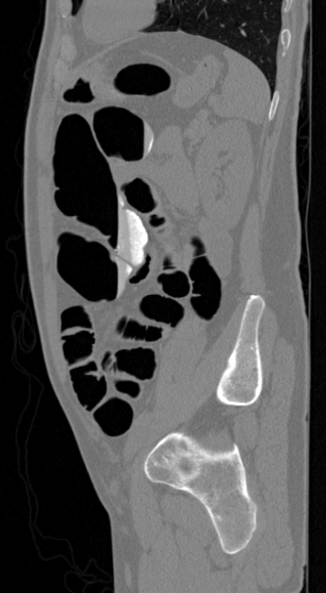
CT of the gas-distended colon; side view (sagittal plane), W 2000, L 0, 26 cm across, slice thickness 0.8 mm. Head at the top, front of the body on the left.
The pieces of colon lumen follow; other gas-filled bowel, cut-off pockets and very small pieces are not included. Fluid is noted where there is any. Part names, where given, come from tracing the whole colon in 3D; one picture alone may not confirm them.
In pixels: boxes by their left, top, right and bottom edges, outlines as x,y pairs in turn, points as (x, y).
Position: supine (face up), as the fluid layers on the posterior side.
The plane lies 7 cm left of the midline. The open lumen of the colon shows in 5 places.
1. Transverse colon: outline (75,114,87,123,96,148,107,163,116,197,125,209,139,217,147,234,141,263,134,266,120,294,112,299,87,299,58,270,58,241,63,234,100,244,112,262,122,258,111,245,110,234,75,214,65,214,55,200,60,188,54,178,56,137,62,120); 4.2 cm wide; fluid fills about 20%, tagged bright, near 700 HU, up to 27 mm deep, fluid at (l=114, t=198, r=147, b=296).
2. Transverse colon: (l=94, t=107, r=153, b=160); 3.4 cm wide; 10% of it is fluid, tagged (260 HU), up to 9 mm deep, fluid at (l=142, t=125, r=153, b=155).
3. Sigmoid colon: (l=94, t=398, r=132, b=435); 2.5 cm wide.
4. Left colic (splenic) flexure: (l=115, t=65, r=169, b=94); 2.3 cm wide.
5. Sigmoid colon: (l=116, t=381, r=138, b=396); 0.9 cm wide.